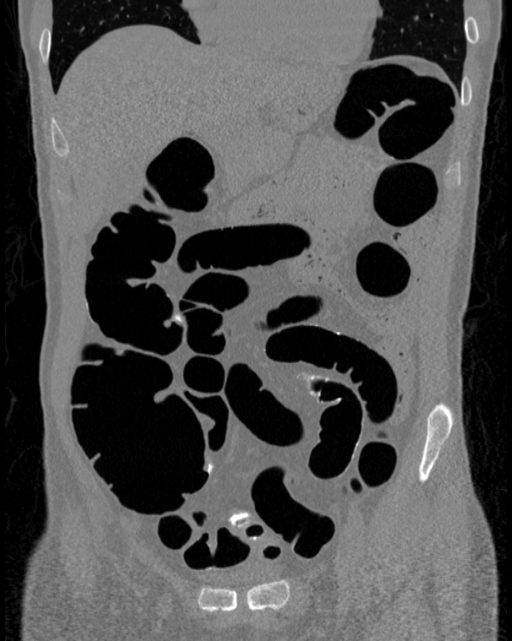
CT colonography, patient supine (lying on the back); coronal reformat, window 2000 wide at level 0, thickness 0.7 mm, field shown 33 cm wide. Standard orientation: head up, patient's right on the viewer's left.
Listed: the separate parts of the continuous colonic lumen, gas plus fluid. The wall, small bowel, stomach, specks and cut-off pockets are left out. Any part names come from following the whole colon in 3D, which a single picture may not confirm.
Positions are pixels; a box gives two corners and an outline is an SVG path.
The open lumen of the colon shows in 8 places.
Cecum, on the patient's right, at x1=72 y1=344 x2=207 y2=513: 6.5 cm wide, filled with gas. Transverse colon, on the patient's right, at x1=86 y1=206 x2=182 y2=354: 3.6 cm wide, filled with gas. Hepatic flexure, on the patient's right, at x1=146 y1=137 x2=213 y2=211: 3.6 cm wide, no fluid. Sigmoid colon, near the midline, at outline M270 468L280 469L281 482L292 500L312 514L327 517L332 522L331 537L311 557L295 551L300 532H296L289 542L281 532L269 526L256 510L252 497L253 484L261 473Z: 2.3 cm wide, no fluid. Splenic flexure, on the patient's left, at x1=335 y1=65 x2=454 y2=158: 3.0 cm wide, filled with gas. Descending colon, on the patient's left, at x1=357 y1=243 x2=409 y2=296: 3.2 cm wide, gas-filled, no fluid. Sigmoid colon, on the patient's left, at x1=359 y1=442 x2=395 y2=486: 2.3 cm wide, filled with gas. Descending colon, on the patient's left, at x1=374 y1=163 x2=436 y2=226: 3.7 cm wide, no fluid.